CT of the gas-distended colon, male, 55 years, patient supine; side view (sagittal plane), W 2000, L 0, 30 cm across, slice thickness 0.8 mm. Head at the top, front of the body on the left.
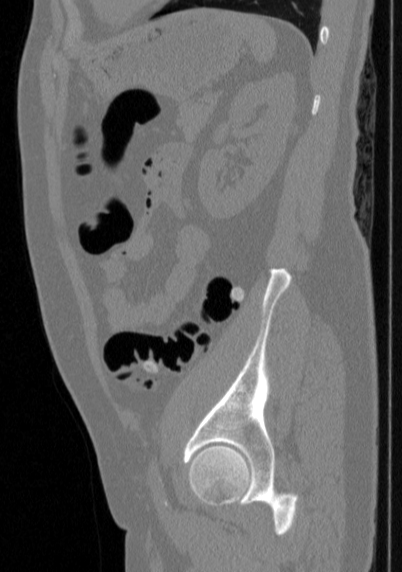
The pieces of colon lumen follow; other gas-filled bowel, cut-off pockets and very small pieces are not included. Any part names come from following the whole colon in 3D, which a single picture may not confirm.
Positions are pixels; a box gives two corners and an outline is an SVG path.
The plane lies 7 cm left of the midline. Colon lumen: 5 pieces.
Transverse colon at outline M112 201L122 204L129 214L132 220L129 235L124 241L116 242L101 252H90L81 243L80 227L88 228L89 231L95 230L100 223L99 215L110 212L108 205Z: 2.3 cm wide, no fluid. Splenic flexure running into the transverse colon at outline M131 90L149 93L158 111L142 123L138 121L133 123L131 134L119 159L108 162L103 152L105 147L103 120L116 97Z: 2.4 cm wide, gas-filled, no fluid. Sigmoid colon near the descending colon at outline M178 330L193 344L192 352L187 360H183L179 355L176 357L175 364L179 367L178 370L166 366L162 357L156 360L150 346L146 358H141L134 347L132 355L135 360L128 364L121 363L115 370H111L105 360V346L117 334L132 333L160 337L164 343H167L169 338L174 342L178 340L176 335Z: 2.1 cm wide, no fluid. Sigmoid-descending junction at x1=183 y1=324 x2=197 y2=333: 0.6 cm wide, no fluid. Sigmoid-descending junction at x1=204 y1=279 x2=237 y2=320: 1.9 cm wide, gas, with bright residue at its wall.